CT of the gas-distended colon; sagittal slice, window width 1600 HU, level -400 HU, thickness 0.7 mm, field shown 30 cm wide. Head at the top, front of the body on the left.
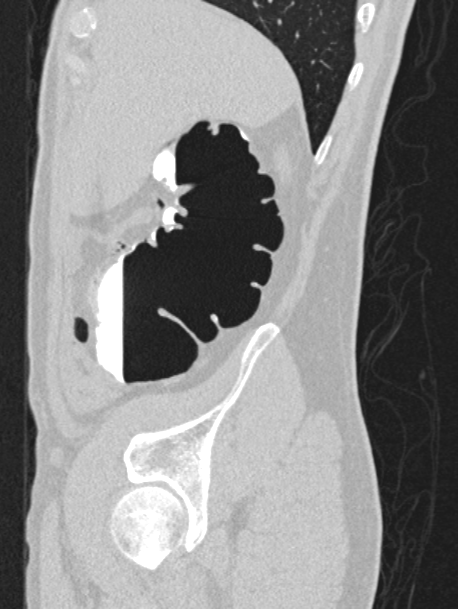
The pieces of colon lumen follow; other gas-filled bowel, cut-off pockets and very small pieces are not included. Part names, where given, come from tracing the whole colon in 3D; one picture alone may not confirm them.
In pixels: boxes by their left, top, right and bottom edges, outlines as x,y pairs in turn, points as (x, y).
Patient prone: fluid settles along the front wall.
The plane lies 10 cm right of the midline. One piece of colon lumen.
Stretch from the hepatic flexure to the cecum at outline (200,121,207,121,211,135,220,125,232,125,246,141,257,174,272,181,272,195,259,201,273,200,282,236,275,250,258,242,251,246,266,252,271,265,264,285,249,282,259,298,247,319,223,327,212,312,216,333,202,341,159,306,159,316,191,337,196,356,181,373,120,382,98,357,97,289,122,252,141,243,157,248,158,229,184,228,180,222,171,228,164,224,163,214,174,208,186,217,188,210,177,200,195,184,169,186,155,177,154,163,162,152,175,153): 6.0 cm wide, fluid fills about 15%, tagged bright, near 770 HU, up to 27 mm deep, fluid at (l=153, t=152, r=177, b=186), (l=163, t=208, r=176, b=227) and (l=96, t=246, r=136, b=382).